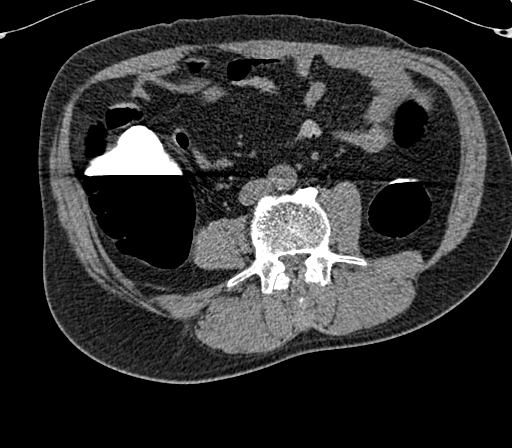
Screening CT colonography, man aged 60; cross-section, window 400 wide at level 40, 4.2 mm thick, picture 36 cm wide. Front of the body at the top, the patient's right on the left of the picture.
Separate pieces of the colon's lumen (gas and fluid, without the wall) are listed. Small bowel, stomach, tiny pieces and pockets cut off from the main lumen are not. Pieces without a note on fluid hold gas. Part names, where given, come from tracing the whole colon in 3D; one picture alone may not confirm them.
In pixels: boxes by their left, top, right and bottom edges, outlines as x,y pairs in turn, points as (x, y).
Patient prone: fluid settles along the anterior wall.
The slice lies at the iliac crests. Colon lumen: 3 pieces.
1. Colonic loop, on the patient's right: (l=84, t=125, r=193, b=267); 5.8 cm wide; about 30% fluid, tagged bright, near 950 HU, up to 38 mm deep, fluid at (l=86, t=125, r=180, b=177).
2. Colonic loop, on the patient's left: (l=370, t=184, r=428, b=236); 3.3 cm wide; gas-filled; some tagged residue lies along the wall.
3. Colonic loop, on the patient's left: outline (412,106,418,110,422,116,421,122,417,126,420,129,419,132,413,138,404,141,400,140,399,130,405,123,403,119,403,114,406,112,404,110); 1.2 cm wide.